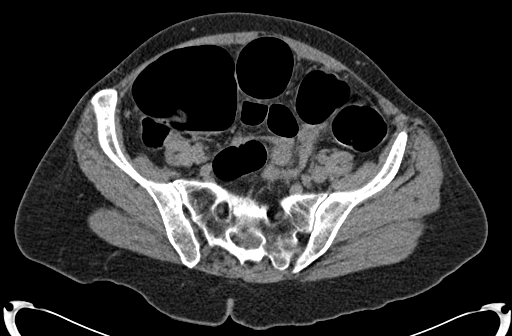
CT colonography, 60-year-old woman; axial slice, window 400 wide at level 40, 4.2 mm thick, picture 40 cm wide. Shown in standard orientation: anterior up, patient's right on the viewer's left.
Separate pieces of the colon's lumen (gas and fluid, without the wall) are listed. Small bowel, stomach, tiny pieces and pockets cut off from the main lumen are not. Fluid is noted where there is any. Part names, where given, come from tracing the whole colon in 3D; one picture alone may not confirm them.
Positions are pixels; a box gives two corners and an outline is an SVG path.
Position: supine, as the fluid layers on the back side.
Level: about 7 cm below the top of the iliac crests. 5 separate pieces of colon lumen.
1. Cecum, on the patient's right: x1=133 y1=46 x2=235 y2=137; 5.0 cm wide; a little fluid, untagged (20 HU), up to 7 mm deep, fluid at x1=190 y1=129 x2=217 y2=137.
2. Sigmoid colon, near the midline: x1=214 y1=142 x2=265 y2=178; 2.2 cm wide.
3. Transverse colon, near the midline: x1=238 y1=38 x2=291 y2=97; 4.1 cm wide.
4. Transverse colon, on the patient's left: x1=297 y1=73 x2=336 y2=122; 2.9 cm wide.
5. Sigmoid colon, on the patient's left: x1=334 y1=107 x2=385 y2=149; 2.6 cm wide.